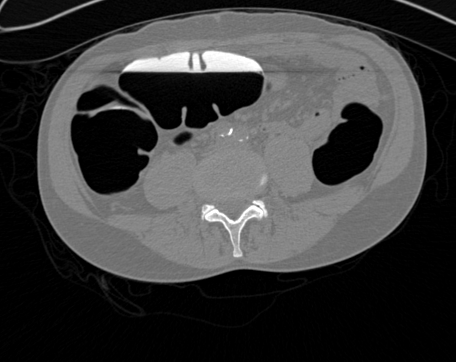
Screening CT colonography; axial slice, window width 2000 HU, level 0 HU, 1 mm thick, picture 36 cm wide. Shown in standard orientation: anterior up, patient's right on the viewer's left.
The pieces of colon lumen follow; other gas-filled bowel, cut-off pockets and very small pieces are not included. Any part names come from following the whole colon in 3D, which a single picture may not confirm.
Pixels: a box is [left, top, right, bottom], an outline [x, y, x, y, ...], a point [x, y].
Patient prone: fluid settles along the anterior wall.
Height: about 1 cm above the iliac crests. 5 separate pieces of colon lumen.
1. Cecum near the ascending colon, on the patient's right: [71, 106, 157, 193]; 4.7 cm wide; gas-filled; some tagged residue lies along the wall.
2. Cecum, on the patient's right: outline [99, 87, 105, 87, 113, 90, 121, 97, 136, 106, 124, 103, 118, 98, 115, 98, 94, 108, 79, 110, 77, 104, 80, 97, 84, 93]; 1.4 cm wide; filled with gas.
3. Transverse colon, on the patient's right: [119, 51, 262, 128]; 4.4 cm wide; 30% of it is fluid, contrast-tagged, about 910 HU, up to 19 mm deep, fluid at [123, 51, 261, 74].
4. Transverse colon, on the patient's right: [175, 133, 189, 143]; 0.6 cm wide; filled with gas.
5. Descending colon near the sigmoid colon, on the patient's left: outline [354, 103, 366, 107, 379, 118, 381, 132, 377, 146, 370, 162, 361, 171, 338, 183, 325, 183, 315, 174, 314, 151, 329, 141, 331, 132, 338, 125, 348, 121, 342, 116, 342, 111]; 3.6 cm wide; no fluid.